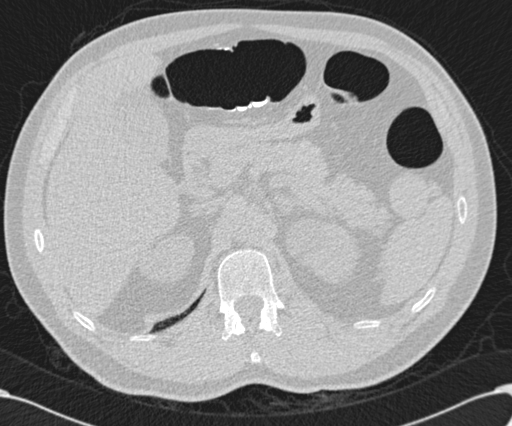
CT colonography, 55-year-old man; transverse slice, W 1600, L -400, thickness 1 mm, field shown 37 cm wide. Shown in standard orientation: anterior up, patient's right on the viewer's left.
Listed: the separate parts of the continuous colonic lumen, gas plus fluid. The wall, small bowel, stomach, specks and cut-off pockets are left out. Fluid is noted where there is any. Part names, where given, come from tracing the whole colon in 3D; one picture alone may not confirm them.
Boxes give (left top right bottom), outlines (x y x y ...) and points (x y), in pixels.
Position: supine (lying on the back), as the fluid layers on the posterior side.
The slice lies about 12 cm above the top of the iliac crests. 4 separate pieces of colon lumen.
| Part | Side | Place | Width | Content |
| --- | --- | --- | --- | --- |
| transverse colon | on the patient's right | (152 77 168 96) | 0.9 cm | gas |
| transverse colon | across the midline | (166 40 305 111) | 4.2 cm | under 5% fluid, tagged (720 HU), fluid at (231 96 269 111) |
| transverse colon | on the patient's left | (324 51 388 100) | 2.8 cm | gas |
| descending colon near the splenic flexure | on the patient's left | (387 108 441 167) | 3.7 cm | gas |
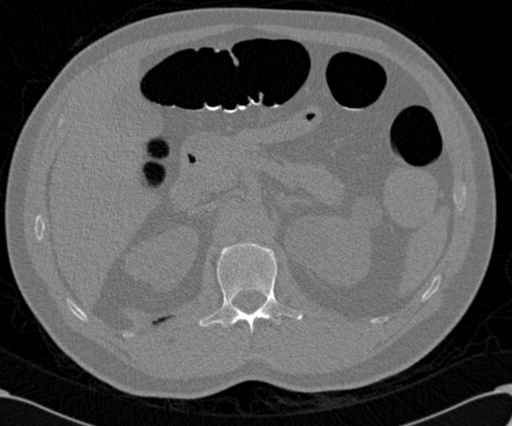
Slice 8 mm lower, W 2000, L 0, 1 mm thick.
Colon lumen: 5 pieces.
| Part | Side | Place | Width | Content |
| --- | --- | --- | --- | --- |
| transverse colon | across the midline | (141 39 309 112) | 4.0 cm | a little fluid, tagged bright, near 540 HU, up to 5 mm deep, fluid at (228 103 246 112) and (205 104 225 110) |
| hepatic flexure | on the patient's right | (144 163 163 182) | 1.1 cm | gas |
| transverse colon running into the hepatic flexure | on the patient's right | (149 141 167 157) | 1.1 cm | gas |
| transverse colon | on the patient's left | (326 52 385 107) | 3.6 cm | gas |
| descending colon near the splenic flexure | on the patient's left | (391 106 441 165) | 3.3 cm | gas |
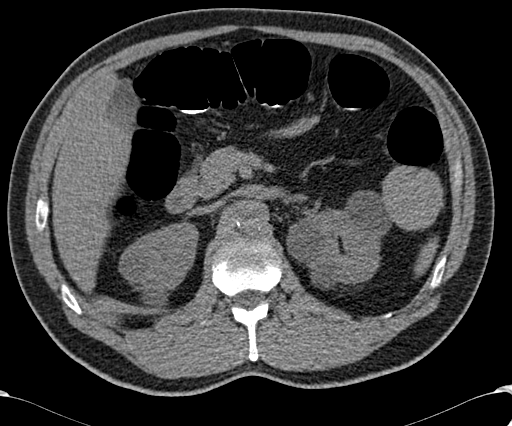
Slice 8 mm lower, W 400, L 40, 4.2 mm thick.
Colon lumen: 6 pieces.
| Part | Side | Place | Width | Content |
| --- | --- | --- | --- | --- |
| transverse colon running into the hepatic flexure | on the patient's right | (129 131 178 198) | 3.2 cm | gas |
| transverse colon | on the patient's right | (135 48 243 113) | 4.0 cm | under 5% fluid, contrast-tagged, about 510 HU, up to 4 mm deep, fluid at (182 109 203 113) |
| transverse colon near the hepatic flexure | on the patient's right | (141 108 172 129) | 1.4 cm | gas |
| transverse colon | near the midline | (232 41 309 103) | 3.8 cm | gas |
| transverse colon | on the patient's left | (329 56 387 105) | 3.3 cm | gas |
| descending colon near the splenic flexure | on the patient's left | (388 108 440 164) | 3.6 cm | gas |